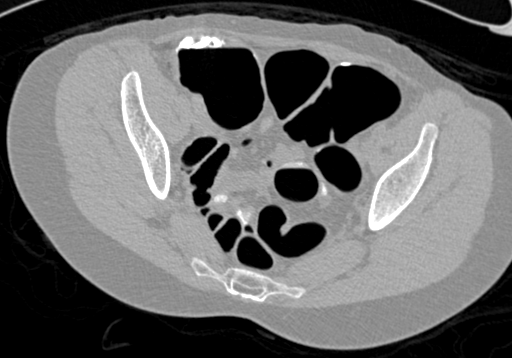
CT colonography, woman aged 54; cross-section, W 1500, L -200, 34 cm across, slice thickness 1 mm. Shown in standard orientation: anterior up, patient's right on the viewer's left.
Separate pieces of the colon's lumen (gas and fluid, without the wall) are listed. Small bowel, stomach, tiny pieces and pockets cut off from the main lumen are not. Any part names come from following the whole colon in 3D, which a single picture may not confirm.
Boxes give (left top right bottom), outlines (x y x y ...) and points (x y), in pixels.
Patient prone (lying on the front): fluid settles along the anterior wall.
The slice lies about 10 cm below the top of the iliac crests. Colon lumen: 7 pieces.
| Part | Side | Place | Width | Content |
| --- | --- | --- | --- | --- |
| cecum | near the midline | (179 37 263 128) | 4.1 cm | about 10% fluid, tagged bright, near 1200 HU, up to 10 mm deep, fluid at (179 37 233 51) |
| rectosigmoid region | near the midline | (238 237 271 268) | 1.6 cm | gas only |
| sigmoid colon | near the midline | outline (269 206 279 208 285 217 278 229 281 237 295 226 312 223 324 229 322 238 313 247 298 255 285 256 278 253 258 232 260 213) | 1.8 cm | gas-filled, no fluid |
| transverse colon | on the patient's left | (265 50 328 118) | 3.4 cm | no fluid |
| sigmoid colon | on the patient's left | (275 162 317 200) | 2.4 cm | fluid fills about 10%, tagged bright, near 220 HU, up to 5 mm deep, fluid at (281 162 307 169) |
| transverse colon | on the patient's left | outline (340 66 370 68 391 81 399 93 397 107 343 142 336 140 332 127 327 141 311 146 304 138 295 140 284 126 312 105 325 88 332 88 333 72) | 3.9 cm | no fluid |
| sigmoid colon | on the patient's left | (315 146 360 190) | 2.3 cm | filled with gas |
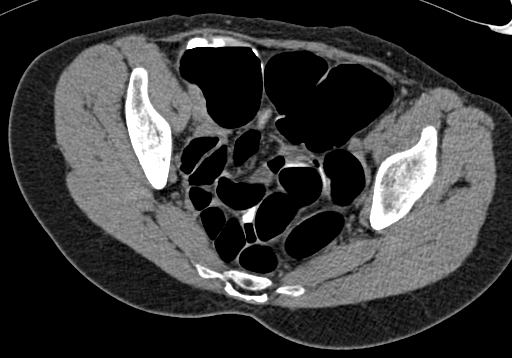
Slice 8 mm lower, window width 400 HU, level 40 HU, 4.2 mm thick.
Colon lumen: 7 pieces.
| Part | Side | Place | Width | Content |
| --- | --- | --- | --- | --- |
| cecum | near the midline | (182 39 260 126) | 4.0 cm | fluid fills about 10%, tagged (470 HU), up to 9 mm deep, fluid at (187 39 245 51) |
| rectosigmoid region | near the midline | (240 247 273 271) | 1.5 cm | gas-filled, no fluid |
| sigmoid colon | near the midline | (256 195 294 238) | 2.0 cm | gas-filled, no fluid |
| transverse colon | on the patient's left | (266 53 390 149) | 4.0 cm | no fluid |
| sigmoid colon | on the patient's left | (280 169 320 202) | 2.0 cm | gas only |
| sigmoid colon | on the patient's left | outline (323 214 333 214 340 219 337 232 323 245 306 255 296 256 292 254 288 249 287 243 293 231 306 221) | 1.9 cm | gas only |
| sigmoid colon | on the patient's left | (325 152 363 202) | 2.0 cm | filled with gas |
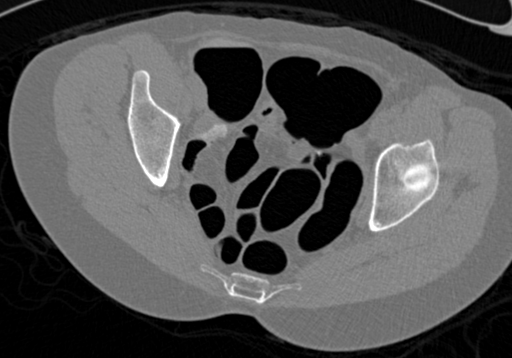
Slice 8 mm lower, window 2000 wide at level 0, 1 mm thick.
The open lumen of the colon shows in 5 places.
| Part | Side | Place | Width | Content |
| --- | --- | --- | --- | --- |
| cecum | near the midline | (194 39 262 120) | 3.9 cm | 10% of it is fluid, near 140 HU, up to 7 mm deep, fluid at (201 39 248 48) |
| rectosigmoid region | near the midline | (243 241 285 273) | 2.0 cm | filled with gas |
| sigmoid colon | on the patient's left | (261 169 319 230) | 2.7 cm | gas-filled, no fluid |
| transverse colon | on the patient's left | (266 57 380 146) | 4.3 cm | gas only |
| sigmoid colon | on the patient's left | outline (344 161 354 163 361 174 361 186 348 220 344 228 329 242 316 249 306 250 299 243 299 234 309 218 323 208 325 192 332 174 336 166) | 2.1 cm | filled with gas |